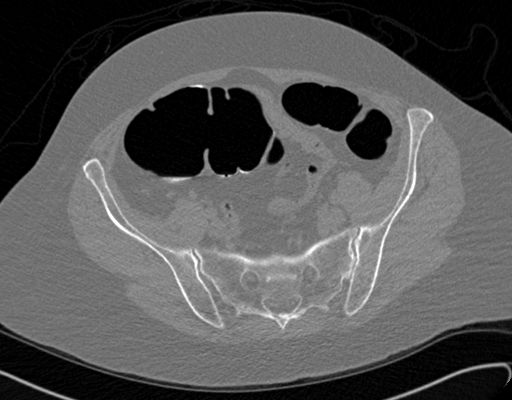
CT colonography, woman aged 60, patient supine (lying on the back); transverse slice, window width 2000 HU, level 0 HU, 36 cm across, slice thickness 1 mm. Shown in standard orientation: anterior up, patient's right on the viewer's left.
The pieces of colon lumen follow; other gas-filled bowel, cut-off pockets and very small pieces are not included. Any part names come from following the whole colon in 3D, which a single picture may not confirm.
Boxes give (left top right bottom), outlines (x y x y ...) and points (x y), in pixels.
Level: about 6 cm below the iliac crests. The open lumen of the colon shows in 4 places.
1. Colonic loop, on the patient's right: (125 87 271 181); 4.9 cm wide; a little fluid, tagged bright, near 340 HU, up to 4 mm deep, fluid at (164 176 189 181).
2. Colonic loop, near the midline: (268 139 283 162); 0.9 cm wide; gas only.
3. Colonic loop, on the patient's left: (282 83 361 130); 2.9 cm wide; no fluid.
4. Colonic loop, on the patient's left: (347 110 391 158); 2.5 cm wide; gas-filled, no fluid.
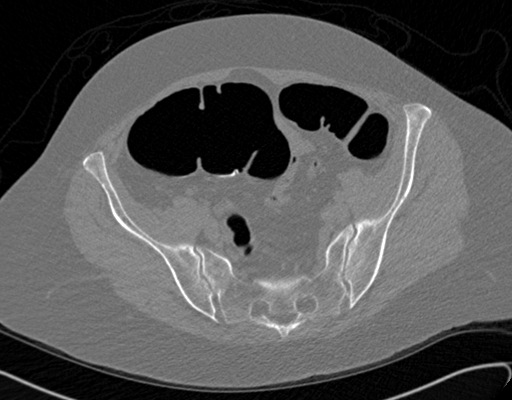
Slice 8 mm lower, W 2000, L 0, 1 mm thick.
The open lumen of the colon shows in 4 places.
1. Colonic loop, on the patient's right: (128 83 289 178); 4.9 cm wide; gas-filled; some tagged residue lies along the wall.
2. Colonic loop, near the midline: (228 216 249 244); 1.0 cm wide; gas-filled, no fluid.
3. Colonic loop, on the patient's left: (279 83 366 138); 2.8 cm wide; no fluid.
4. Colonic loop, on the patient's left: (349 114 387 158); 2.1 cm wide; gas-filled, no fluid.
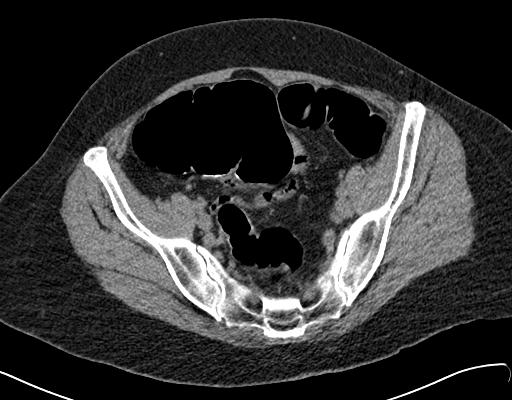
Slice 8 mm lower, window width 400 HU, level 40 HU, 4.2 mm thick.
4 separate pieces of colon lumen.
1. Colonic loop, on the patient's right: (134 81 291 180); 5.1 cm wide; no fluid.
2. Colonic loop, near the midline: outline (227 207 233 207 243 215 248 225 248 229 243 234 247 239 254 237 259 241 265 232 270 231 289 234 299 249 296 260 290 263 282 259 278 263 273 264 268 261 260 265 257 260 246 262 237 257 231 241 232 235 225 230 220 220 221 211); 2.1 cm wide; no fluid.
3. Colonic loop, near the midline: (279 85 312 122); 1.8 cm wide; gas only.
4. Colonic loop, on the patient's left: outline (322 91 325 94 335 91 356 99 363 103 368 111 364 118 366 120 374 116 380 119 383 128 378 145 369 154 355 154 338 138 336 128 331 124 336 115 333 113 329 117 329 100 324 102 323 117 315 119 314 110); 2.5 cm wide; gas only.